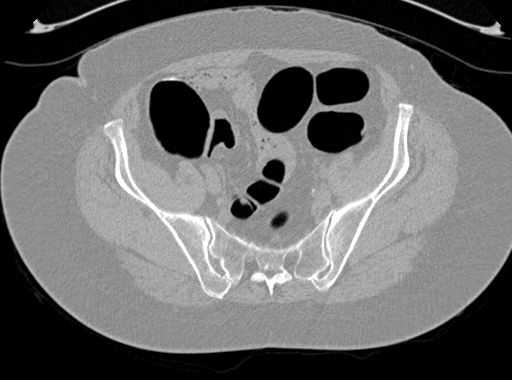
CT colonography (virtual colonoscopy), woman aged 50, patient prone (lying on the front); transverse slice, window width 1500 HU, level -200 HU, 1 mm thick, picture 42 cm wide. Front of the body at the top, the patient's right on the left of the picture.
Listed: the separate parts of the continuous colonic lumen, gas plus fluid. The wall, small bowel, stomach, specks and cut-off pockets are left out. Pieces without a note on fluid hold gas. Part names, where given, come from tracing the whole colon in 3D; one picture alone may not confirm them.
Pixels: a box is [left, top, right, bottom], an outline [x, y, x, y, ...], a point [x, y].
The slice lies about 6 cm below the iliac crests. The open lumen of the colon shows in 5 places.
| Part | Side | Place | Width | Content |
| --- | --- | --- | --- | --- |
| cecum | on the patient's right | [150, 81, 208, 157] | 4.5 cm | gas-filled; some tagged residue lies along the wall |
| sigmoid colon | near the midline | [258, 67, 312, 131] | 3.8 cm | gas |
| upper rectum or lowest sigmoid colon | near the midline | [273, 215, 285, 225] | 0.6 cm | gas |
| sigmoid colon | on the patient's left | [308, 112, 362, 152] | 3.2 cm | gas |
| sigmoid colon | on the patient's left | [316, 68, 368, 104] | 2.8 cm | gas |
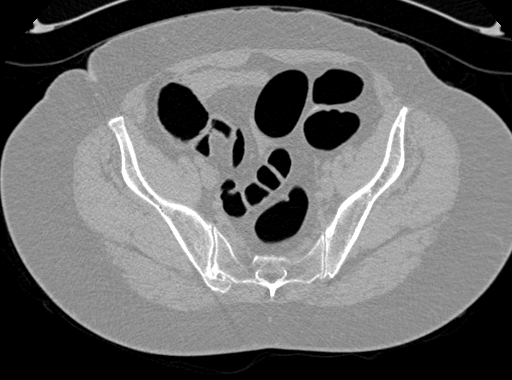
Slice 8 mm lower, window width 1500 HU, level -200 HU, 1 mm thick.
5 separate pieces of colon lumen.
| Part | Side | Place | Width |
| --- | --- | --- | --- |
| cecum | on the patient's right | [158, 83, 207, 139] | 3.3 cm |
| sigmoid colon | near the midline | [255, 70, 307, 136] | 3.6 cm |
| upper rectum or lowest sigmoid colon | near the midline | outline [295, 188, 301, 189, 307, 200, 305, 213, 298, 229, 293, 234, 279, 240, 265, 241, 260, 238, 255, 229, 259, 217, 277, 203, 288, 202, 290, 200, 289, 194] | 2.8 cm |
| sigmoid colon | on the patient's left | [304, 110, 358, 149] | 3.1 cm |
| sigmoid colon | on the patient's left | [313, 70, 362, 103] | 2.8 cm |
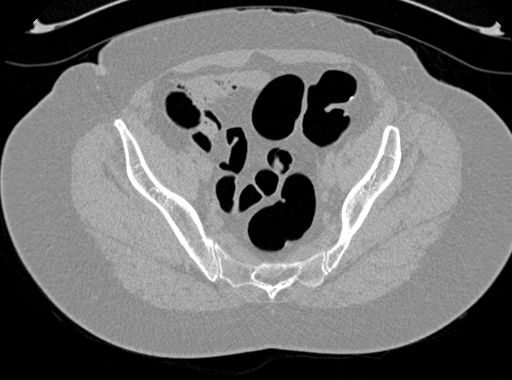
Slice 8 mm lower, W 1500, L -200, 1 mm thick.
Colon lumen: 4 pieces.
| Part | Side | Place | Width |
| --- | --- | --- | --- |
| cecum | on the patient's right | [166, 92, 199, 127] | 2.1 cm |
| upper rectum or lowest sigmoid colon | near the midline | outline [294, 174, 303, 175, 312, 185, 314, 211, 311, 222, 299, 237, 287, 238, 279, 249, 263, 249, 252, 242, 248, 231, 249, 223, 260, 210, 278, 201, 286, 201, 281, 195, 282, 189, 286, 179] | 3.3 cm |
| sigmoid colon | near the midline | [252, 75, 303, 139] | 3.6 cm |
| sigmoid colon | on the patient's left | [303, 71, 355, 145] | 2.7 cm |